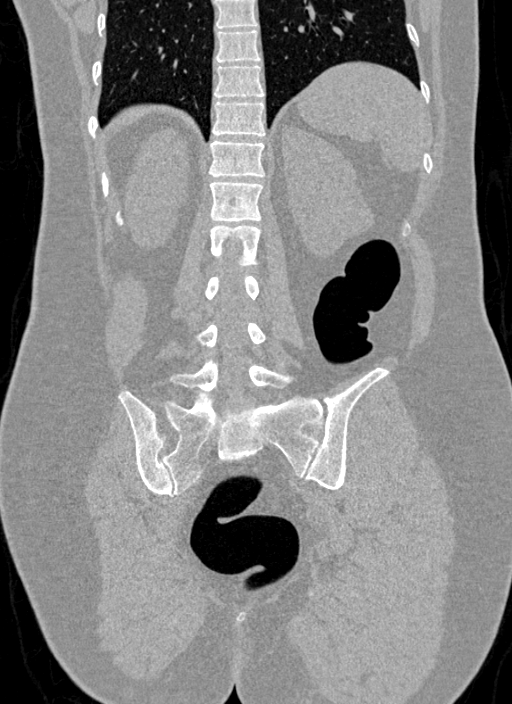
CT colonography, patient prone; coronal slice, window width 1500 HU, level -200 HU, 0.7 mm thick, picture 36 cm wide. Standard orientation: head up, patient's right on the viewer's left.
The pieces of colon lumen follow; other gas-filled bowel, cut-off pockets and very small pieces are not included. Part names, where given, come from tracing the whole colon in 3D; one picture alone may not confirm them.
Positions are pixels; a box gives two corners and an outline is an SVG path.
The open lumen of the colon shows in 2 places.
1. Rectum near the sigmoid colon, near the midline: outline M234 478L256 479L260 487L244 509L217 516L219 524L245 516H274L289 522L297 535L292 567L260 586H250L248 579L263 572L264 565L220 572L208 567L191 546L193 525L207 499L220 483Z; 3.5 cm wide; no fluid.
2. Descending colon, on the patient's left: outline M374 240L385 241L394 249L398 280L386 302L376 311L367 309V320L356 323L366 329L365 339L371 345L368 352L350 361H330L321 350L314 328L313 317L321 292L331 280L344 278L346 265L355 251Z; 3.7 cm wide; no fluid.